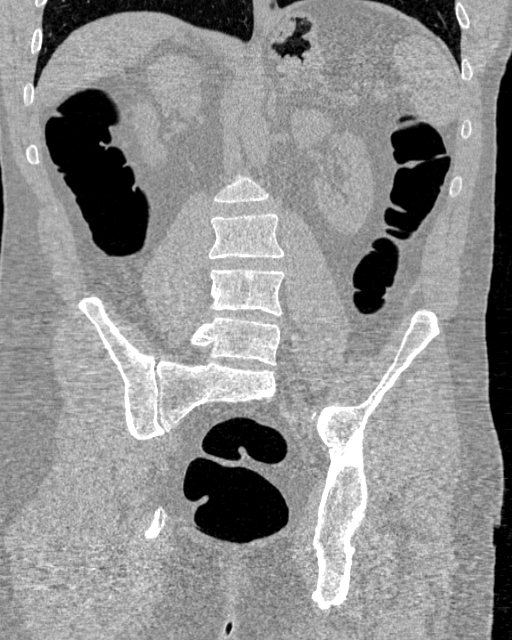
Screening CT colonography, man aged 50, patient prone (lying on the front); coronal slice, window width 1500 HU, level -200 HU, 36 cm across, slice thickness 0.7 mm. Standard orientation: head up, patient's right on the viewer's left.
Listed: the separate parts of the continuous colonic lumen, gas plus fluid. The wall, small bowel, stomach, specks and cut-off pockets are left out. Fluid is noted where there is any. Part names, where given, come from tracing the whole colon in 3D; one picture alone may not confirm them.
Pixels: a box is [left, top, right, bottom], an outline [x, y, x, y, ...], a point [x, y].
5 separate pieces of colon lumen.
| Part | Side | Place | Width |
| --- | --- | --- | --- |
| hepatic flexure running into the ascending colon | on the patient's right | outline [86, 90, 101, 91, 113, 106, 116, 121, 107, 127, 110, 140, 99, 140, 98, 145, 105, 151, 115, 147, 121, 152, 125, 160, 121, 167, 129, 167, 133, 175, 131, 191, 135, 192, 137, 187, 147, 205, 142, 245, 126, 255, 109, 255, 94, 241, 89, 222, 76, 201, 77, 195, 66, 183, 66, 173, 58, 170, 46, 140, 47, 122, 64, 115, 58, 107] | 4.0 cm |
| rectum | near the midline | [184, 459, 287, 542] | 4.8 cm |
| upper rectum or lowest sigmoid colon | near the midline | [202, 418, 286, 462] | 2.4 cm |
| descending colon near the sigmoid colon | on the patient's left | outline [380, 238, 385, 238, 395, 246, 396, 268, 391, 284, 384, 286, 384, 292, 380, 297, 383, 300, 381, 306, 373, 312, 363, 313, 354, 301, 354, 294, 361, 290, 354, 285, 353, 278, 361, 260, 376, 250, 373, 243] | 2.5 cm |
| descending colon | on the patient's left | outline [420, 123, 429, 125, 441, 138, 445, 152, 432, 158, 447, 156, 449, 163, 432, 207, 416, 228, 402, 239, 387, 232, 389, 229, 400, 233, 403, 230, 388, 224, 385, 219, 389, 208, 401, 213, 407, 211, 391, 200, 395, 175, 399, 169, 412, 169, 426, 160, 398, 162, 391, 136] | 3.0 cm |